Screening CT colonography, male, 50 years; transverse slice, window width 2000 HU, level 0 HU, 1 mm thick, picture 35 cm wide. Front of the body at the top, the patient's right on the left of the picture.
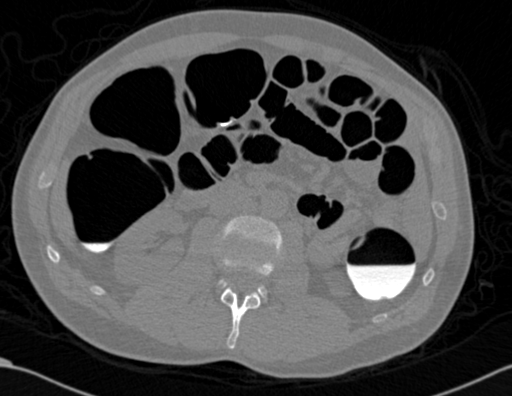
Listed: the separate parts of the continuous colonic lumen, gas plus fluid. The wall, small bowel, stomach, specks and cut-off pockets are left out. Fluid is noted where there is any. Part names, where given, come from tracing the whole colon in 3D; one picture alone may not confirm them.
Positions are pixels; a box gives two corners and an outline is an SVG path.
Position: supine, as the fluid layers on the posterior side.
The slice lies about 7 cm above the iliac crests. 4 separate pieces of colon lumen.
| Part | Side | Place | Width | Content |
| --- | --- | --- | --- | --- |
| ascending colon | on the patient's right | x1=67 y1=149 x2=173 y2=251 | 5.2 cm | a little fluid, tagged bright, near 990 HU, up to 8 mm deep, fluid at x1=82 y1=240 x2=112 y2=251 |
| transverse colon near the hepatic flexure | on the patient's right | x1=90 y1=67 x2=179 y2=154 | 4.7 cm | gas |
| transverse colon | near the midline | x1=184 y1=49 x2=265 y2=126 | 4.1 cm | gas-filled; some tagged residue lies along the wall |
| descending colon | on the patient's left | x1=347 y1=229 x2=414 y2=300 | 4.0 cm | fluid fills about 55%, contrast-tagged, about 1030 HU, up to 26 mm deep, fluid at x1=347 y1=262 x2=414 y2=300 |
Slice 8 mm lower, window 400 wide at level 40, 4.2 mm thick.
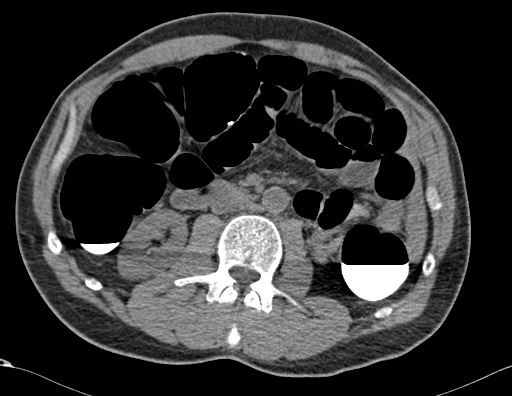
Colon lumen: 6 pieces.
| Part | Side | Place | Width | Content |
| --- | --- | --- | --- | --- |
| ascending colon | on the patient's right | x1=61 y1=156 x2=163 y2=253 | 4.6 cm | fluid fills about 5%, tagged bright, near 940 HU, up to 9 mm deep, fluid at x1=81 y1=241 x2=118 y2=253 |
| transverse colon | on the patient's right | outline M118 83L140 91L169 111L177 128V137L174 151L164 160L147 158L126 142L105 136L96 128L93 113L97 102Z | 3.6 cm | gas |
| transverse colon near the hepatic flexure | on the patient's right | x1=131 y1=77 x2=156 y2=92 | 0.3 cm | gas |
| transverse colon | on the patient's right | x1=164 y1=70 x2=181 y2=111 | 1.2 cm | gas |
| transverse colon | near the midline | x1=185 y1=54 x2=258 y2=139 | 3.8 cm | gas |
| descending colon | on the patient's left | x1=342 y1=227 x2=407 y2=299 | 3.9 cm | about 55% fluid, contrast-tagged, about 1030 HU, up to 26 mm deep, fluid at x1=342 y1=262 x2=407 y2=299 |
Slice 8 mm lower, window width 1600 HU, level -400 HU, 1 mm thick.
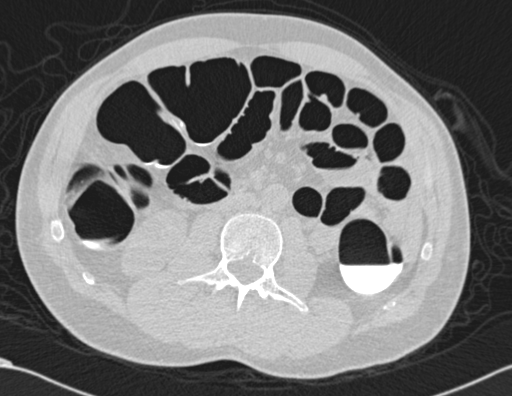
Colon lumen: 8 pieces.
| Part | Side | Place | Width | Content |
| --- | --- | --- | --- | --- |
| ascending colon | on the patient's right | x1=69 y1=181 x2=133 y2=241 | 3.4 cm | gas |
| ascending colon | on the patient's right | x1=70 y1=167 x2=95 y2=185 | 0.6 cm | gas |
| ascending colon | on the patient's right | x1=82 y1=241 x2=102 y2=249 | 0.6 cm | filled with fluid, contrast-tagged, about 440 HU |
| transverse colon | on the patient's right | outline M131 81L143 86L158 106L157 116L184 141L183 151L167 167L144 164L126 143L109 140L98 128L97 116L103 102Z | 3.7 cm | under 5% fluid, contrast-tagged, about 360 HU, up to 7 mm deep, fluid at x1=144 y1=159 x2=167 y2=168 |
| ascending colon | on the patient's right | x1=129 y1=165 x2=150 y2=185 | 0.8 cm | gas |
| ascending colon | on the patient's right | x1=134 y1=194 x2=147 y2=206 | 0.7 cm | gas |
| transverse colon | on the patient's right | outline M219 58L242 64L250 89L226 128L210 141L198 142L190 137L185 122L168 109L148 76L158 69L183 66L184 84L188 87L192 64Z | 3.9 cm | gas, with bright residue at its wall |
| descending colon | on the patient's left | x1=339 y1=220 x2=401 y2=293 | 3.3 cm | 45% of it is fluid, tagged bright, near 1000 HU, up to 22 mm deep, fluid at x1=341 y1=261 x2=401 y2=293 |